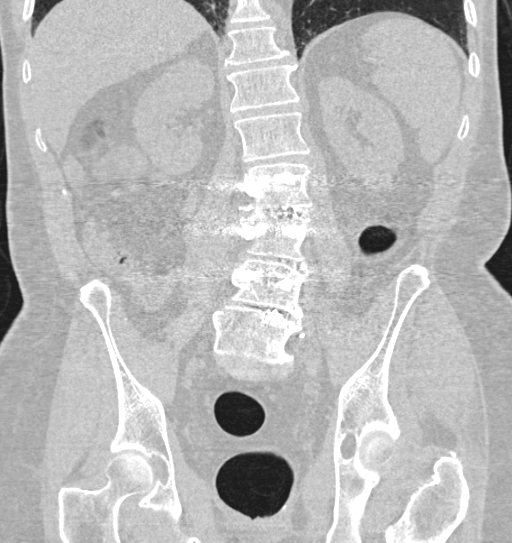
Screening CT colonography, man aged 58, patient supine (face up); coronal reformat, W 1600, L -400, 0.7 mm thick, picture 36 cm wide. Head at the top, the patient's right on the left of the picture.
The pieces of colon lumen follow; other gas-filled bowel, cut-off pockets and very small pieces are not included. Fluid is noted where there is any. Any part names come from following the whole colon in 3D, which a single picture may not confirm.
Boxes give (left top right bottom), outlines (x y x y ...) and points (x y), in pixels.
Colon lumen: 4 pieces.
Cecum, on the patient's right, at (98 145 150 180): 2.4 cm wide, fluid-filled, almost no gas, untagged (0 HU). Rectosigmoid region, near the midline, at (215 393 264 435): 2.9 cm wide. Rectum, near the midline, at (216 453 292 517): 4.4 cm wide. Descending colon, on the patient's left, at (359 227 394 251): 1.7 cm wide.